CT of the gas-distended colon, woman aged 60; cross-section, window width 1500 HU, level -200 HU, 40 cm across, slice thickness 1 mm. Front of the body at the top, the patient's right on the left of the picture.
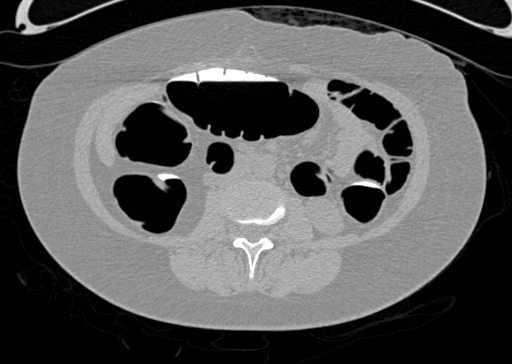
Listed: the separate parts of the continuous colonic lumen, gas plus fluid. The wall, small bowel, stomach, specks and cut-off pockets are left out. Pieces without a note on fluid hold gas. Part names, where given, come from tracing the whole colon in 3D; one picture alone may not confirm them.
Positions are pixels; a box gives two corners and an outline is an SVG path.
The fluid lies against the anterior wall of the bowel, so the patient is prone (face down).
Height: about 4 cm above the iliac crests. 4 separate pieces of colon lumen.
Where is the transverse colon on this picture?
On the patient's right, x1=116 y1=103 x2=190 y2=165, 4.0 cm wide; across the midline, x1=167 y1=68 x2=318 y2=140, 4.8 cm wide, 15% of it is fluid, tagged (720 HU), up to 14 mm deep, fluid at x1=171 y1=68 x2=275 y2=85.
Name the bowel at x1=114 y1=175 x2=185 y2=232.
Ascending colon, 3.1 cm wide, gas, with bright residue at its wall.
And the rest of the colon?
Descending colon, on the patient's left, x1=342 y1=186 x2=384 y2=221, 2.5 cm wide, gas-filled; some tagged residue lies along the wall.